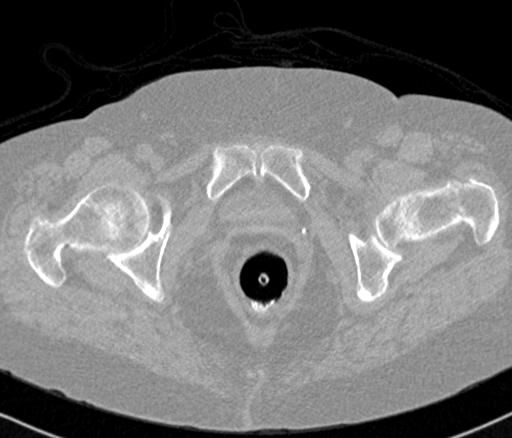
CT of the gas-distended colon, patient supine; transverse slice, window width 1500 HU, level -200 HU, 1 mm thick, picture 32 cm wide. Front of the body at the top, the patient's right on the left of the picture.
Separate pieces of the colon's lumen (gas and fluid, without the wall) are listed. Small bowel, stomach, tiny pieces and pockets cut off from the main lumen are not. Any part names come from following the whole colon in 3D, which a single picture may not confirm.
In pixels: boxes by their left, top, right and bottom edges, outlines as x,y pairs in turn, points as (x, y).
Level: about 15 cm below the top of the iliac crests. The open lumen of the colon shows in one place.
Rectum, near the midline, at (l=240, t=253, r=286, b=301): 2.8 cm wide, filled with gas.
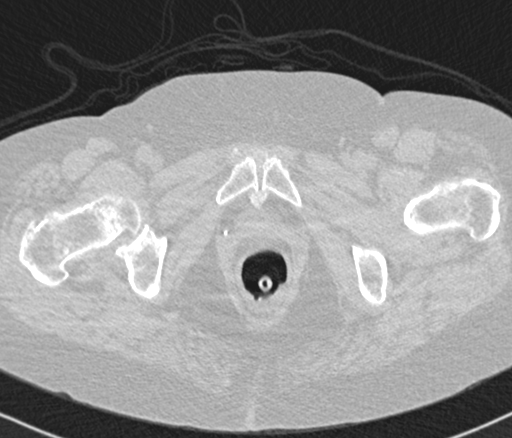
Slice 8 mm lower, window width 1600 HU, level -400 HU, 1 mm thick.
The open lumen of the colon shows in one place.
Rectum, near the midline, at outline (264,253,274,253,282,258,285,265,285,279,284,281,279,281,275,289,271,292,270,290,273,285,272,279,269,275,262,274,257,281,257,285,262,293,255,297,245,286,242,276,243,266,247,259): 1.4 cm wide, filled with gas.
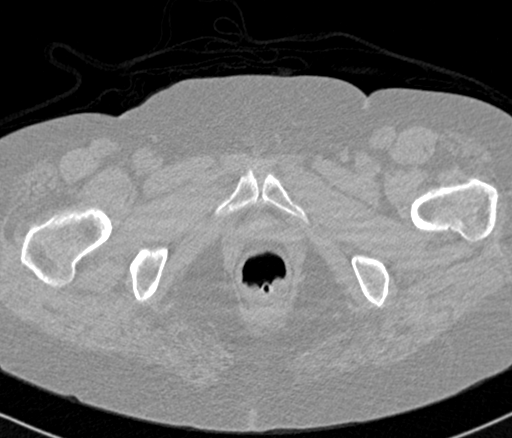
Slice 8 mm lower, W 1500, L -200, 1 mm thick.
Colon lumen: one piece.
Rectum, near the midline, at (l=243, t=254, r=284, b=286): 1.6 cm wide, filled with gas.